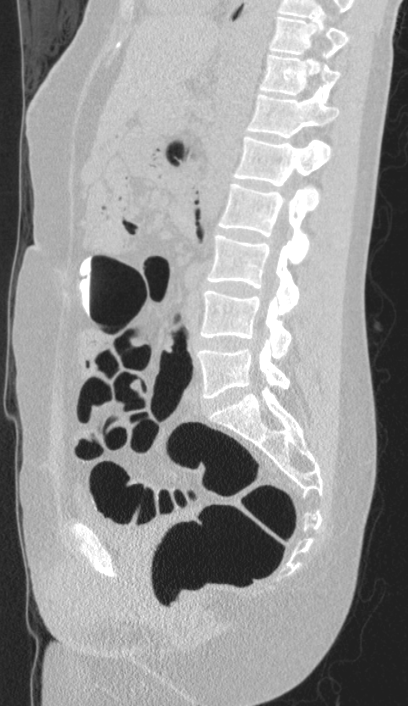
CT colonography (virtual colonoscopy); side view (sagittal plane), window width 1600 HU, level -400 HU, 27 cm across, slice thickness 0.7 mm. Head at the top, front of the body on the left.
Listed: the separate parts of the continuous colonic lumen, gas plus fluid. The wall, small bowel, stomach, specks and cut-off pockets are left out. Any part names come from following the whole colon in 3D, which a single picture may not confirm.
Positions are pixels; a box gives two corners and an outline is an SVG path.
Position: prone (face down), as the fluid layers on the anterior side.
The plane lies in the midline. Colon lumen: 6 pieces.
1. Transverse colon: x1=79 y1=256 x2=146 y2=333; 4.0 cm wide; fluid fills about 15%, tagged bright, near 720 HU, up to 10 mm deep, fluid at x1=79 y1=257 x2=93 y2=316.
2. Sigmoid colon: outline M102 462H112L123 469L128 477L124 484L127 488L141 484L144 490L152 491L154 516L138 523L141 509L139 503L127 522H117L98 509L90 478L93 469Z; 2.3 cm wide; gas-filled, no fluid.
3. Rectum: outline M212 505L234 507L249 518L282 545L280 560L268 575L252 577V582L244 586L207 581L194 589L180 588L174 599L163 604L153 586L156 552L176 524L194 522L201 527L203 521L199 516Z; 4.6 cm wide; gas-filled, no fluid.
4. Sigmoid colon: x1=159 y1=490 x2=172 y2=512; 0.8 cm wide; gas-filled, no fluid.
5. Sigmoid colon: outline M184 423H200L236 441L257 465L252 481L234 493L223 495L205 486L204 462L200 460L196 467H190L172 459L168 441L174 430Z; 3.0 cm wide; no fluid.
6. Upper rectum or lowest sigmoid colon: outline M265 485L282 491L291 501L295 516L294 527L289 537L279 536L254 515L242 501L243 497Z; 2.4 cm wide; gas only.